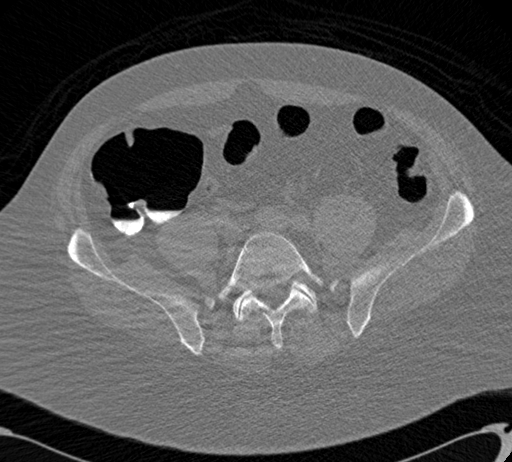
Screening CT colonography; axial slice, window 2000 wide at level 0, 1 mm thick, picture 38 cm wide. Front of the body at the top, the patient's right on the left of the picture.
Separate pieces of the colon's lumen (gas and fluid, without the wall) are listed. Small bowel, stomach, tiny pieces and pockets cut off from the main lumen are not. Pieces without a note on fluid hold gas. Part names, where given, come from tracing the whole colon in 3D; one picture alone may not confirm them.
Boxes give (left top right bottom), outlines (x y x y ...) and points (x y), in pixels.
Patient supine (lying on the back): fluid settles along the posterior wall.
The slice lies about 3 cm below the iliac crests. The open lumen of the colon shows in 5 places.
| Part | Side | Place | Width | Content |
| --- | --- | --- | --- | --- |
| cecum | on the patient's right | (92 128 202 235) | 5.4 cm | about 10% fluid, tagged bright, near 1120 HU, up to 14 mm deep, fluid at (145 208 181 223) and (113 217 140 235) |
| sigmoid colon | near the midline | (224 121 259 164) | 1.9 cm | gas |
| sigmoid colon | near the midline | (278 106 308 135) | 2.0 cm | gas |
| sigmoid colon | on the patient's left | (354 108 383 133) | 1.8 cm | gas |
| sigmoid-descending junction | on the patient's left | outline (403 147 413 147 417 149 412 164 406 167 404 173 411 179 415 177 423 177 425 181 425 193 414 201 408 200 399 193 398 162 393 158 394 155 396 155) | 1.6 cm | gas |